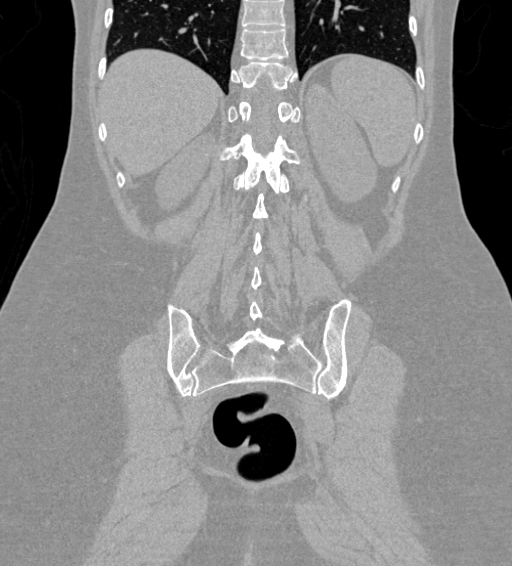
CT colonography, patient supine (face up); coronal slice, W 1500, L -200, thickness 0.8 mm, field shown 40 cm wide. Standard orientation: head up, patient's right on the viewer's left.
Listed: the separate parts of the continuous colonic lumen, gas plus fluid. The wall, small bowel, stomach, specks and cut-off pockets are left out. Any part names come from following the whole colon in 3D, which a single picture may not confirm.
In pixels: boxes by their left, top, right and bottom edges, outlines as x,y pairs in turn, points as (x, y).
Colon lumen: one piece.
1. Rectum near the sigmoid colon, near the midline: outline (250,394,264,395,262,406,247,412,238,409,236,419,245,424,275,413,289,424,295,439,293,457,287,467,259,479,243,476,238,466,245,455,258,453,260,445,256,442,249,444,251,435,248,434,238,445,228,446,218,439,213,423,214,412,221,402); 2.8 cm wide; filled with gas.